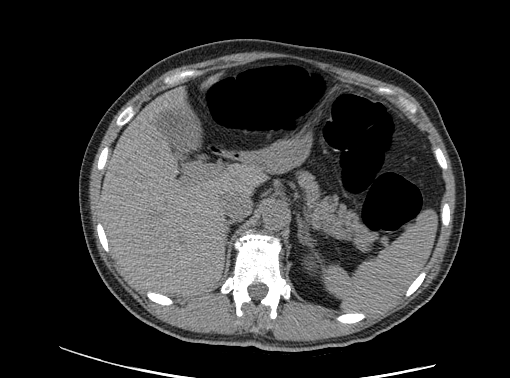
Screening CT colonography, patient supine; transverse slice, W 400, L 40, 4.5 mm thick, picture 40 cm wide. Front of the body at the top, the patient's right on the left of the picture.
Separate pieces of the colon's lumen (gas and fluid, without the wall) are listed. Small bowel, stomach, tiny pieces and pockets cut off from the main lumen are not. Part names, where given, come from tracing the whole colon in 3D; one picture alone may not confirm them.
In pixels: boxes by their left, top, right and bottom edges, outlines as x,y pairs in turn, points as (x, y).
Level: about 15 cm above the iliac crests. Colon lumen: 5 pieces.
1. Loop of colon, across the midline: (l=209, t=67, r=312, b=127); 4.5 cm wide; gas-filled, no fluid.
2. Loop of colon, on the patient's left: outline (347,95,364,99,370,104,370,107,357,121,347,128,347,131,350,133,353,132,351,135,354,136,340,145,334,145,326,139,326,127,329,122,332,124,338,122,333,117,333,108,339,98); 2.2 cm wide; gas-filled, no fluid.
3. Loop of colon, on the patient's left: (l=342, t=152, r=380, b=189); 2.0 cm wide; gas-filled, no fluid.
4. Loop of colon, on the patient's left: (l=364, t=104, r=384, b=125); 0.8 cm wide; filled with gas.
5. Loop of colon, on the patient's left: (l=365, t=174, r=421, b=229); 3.7 cm wide; gas only.